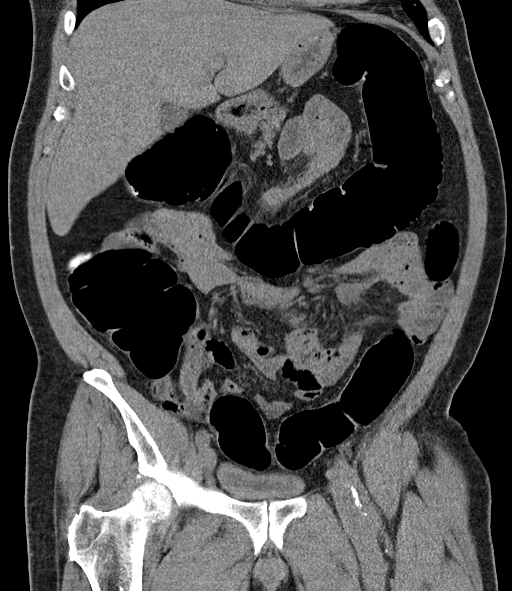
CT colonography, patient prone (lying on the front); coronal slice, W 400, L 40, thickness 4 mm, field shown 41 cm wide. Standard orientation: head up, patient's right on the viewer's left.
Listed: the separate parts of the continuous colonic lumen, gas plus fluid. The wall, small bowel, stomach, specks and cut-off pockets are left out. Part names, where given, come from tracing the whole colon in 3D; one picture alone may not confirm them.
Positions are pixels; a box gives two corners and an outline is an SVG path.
10 separate pieces of colon lumen.
1. Stretch from the ascending colon to the cecum, on the patient's right: outline M109 249H116L115 253H141L145 256L137 265L141 268L154 261L163 263L173 272L175 281L160 291L163 294L179 287L193 298V319L180 334L172 365L161 375L146 374L133 360L132 350L114 340V334L124 325L99 327L74 301L73 296L87 290L92 280L72 289L71 276L87 265L71 262L82 252L111 256L112 252L103 253Z; 5.1 cm wide; a little fluid, contrast-tagged, about 230 HU, fluid at x1=71 y1=253 x2=99 y2=265.
2. Transverse colon running into the hepatic flexure, on the patient's right: outline M197 117L206 118L203 121L209 125L212 122L213 130H220L227 143V160L211 192L203 197L206 181L194 199L188 189L180 203H169L164 197L131 195L122 177L130 165L138 158L150 159L145 155L147 151L154 149L155 153L166 137Z; 4.7 cm wide; almost all gas.
3. Sigmoid colon, near the midline: x1=211 y1=397 x2=268 y2=466; 3.5 cm wide; gas-filled, no fluid.
4. Transverse colon, near the midline: outline M230 187H234L236 189L237 196L231 212L226 220L223 221L216 215L213 208L217 199L223 192Z; 1.5 cm wide; gas-filled, no fluid.
5. Transverse colon, near the midline: x1=227 y1=221 x2=243 y2=239; 1.1 cm wide; no fluid.
6. Transverse colon, near the midline: x1=237 y1=226 x2=297 y2=276; 3.6 cm wide; gas only.
7. Sigmoid colon, on the patient's left: outline M330 405L352 425L348 433L329 444H325L317 435L315 439L319 449L315 454L300 465L288 466L282 463L277 448L288 449L287 443L280 439L284 422L295 415L317 411Z; 2.7 cm wide; no fluid.
8. Left colic (splenic) flexure running into the transverse colon, on the patient's left: outline M366 25L393 34L418 62L438 138L440 178L434 186L433 200L425 201L424 208L412 220L408 218L402 228L393 224L394 232L389 237L358 245L320 262H303L297 216L303 210L311 213L315 201L330 191L338 189L344 197L347 191L343 186L367 166L385 170L381 167L383 163L375 159L377 146L372 141L363 94L370 71L362 68L365 75L349 86L343 85L334 73L335 64L343 66L340 71L350 68L340 57L341 34L347 28Z; 5.0 cm wide; almost all gas.
9. Sigmoid colon near the descending colon, on the patient's left: outline M385 340H399L409 347L410 368L387 402L369 420L362 422L345 406L342 396L367 352Z; 3.7 cm wide; gas-filled, no fluid.
10. Descending colon, on the patient's left: x1=428 y1=219 x2=457 y2=278; 2.2 cm wide; almost all gas.